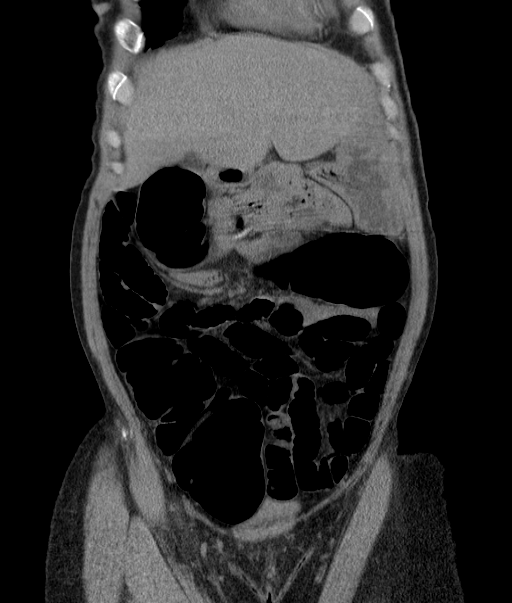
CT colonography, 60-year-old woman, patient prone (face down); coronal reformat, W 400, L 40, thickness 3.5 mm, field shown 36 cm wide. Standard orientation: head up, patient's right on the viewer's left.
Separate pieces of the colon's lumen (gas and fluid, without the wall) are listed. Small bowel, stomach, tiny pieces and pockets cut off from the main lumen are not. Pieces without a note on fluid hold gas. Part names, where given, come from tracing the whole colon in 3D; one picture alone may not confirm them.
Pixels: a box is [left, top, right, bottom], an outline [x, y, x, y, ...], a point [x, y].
The open lumen of the colon shows in 5 places.
| Part | Side | Place | Width |
| --- | --- | --- | --- |
| colon | on the patient's right | outline [147, 340, 165, 340, 180, 348, 179, 354, 170, 357, 170, 369, 175, 369, 185, 356, 196, 358, 200, 365, 208, 367, 214, 385, 211, 394, 200, 400, 202, 406, 194, 416, 196, 419, 168, 453, 159, 444, 158, 428, 178, 422, 176, 418, 164, 419, 176, 404, 167, 405, 156, 417, 149, 417, 128, 379, 132, 365, 122, 369, 118, 361, 121, 349] | 3.1 cm |
| colon | on the patient's right | [137, 170, 203, 263] | 3.9 cm |
| colon | near the midline | [173, 399, 262, 521] | 4.9 cm |
| colon | near the midline | [210, 390, 227, 406] | 0.6 cm |
| colon | on the patient's left | [274, 237, 406, 306] | 4.8 cm |